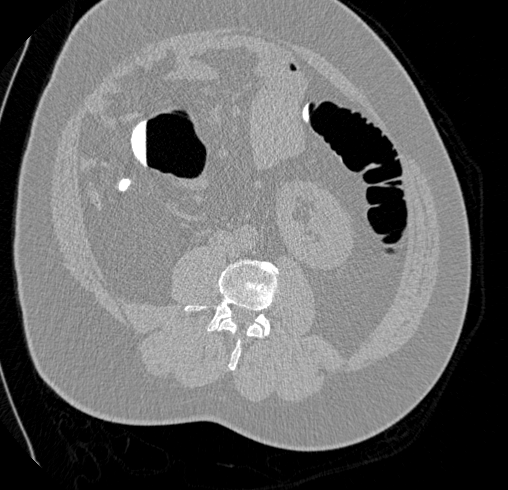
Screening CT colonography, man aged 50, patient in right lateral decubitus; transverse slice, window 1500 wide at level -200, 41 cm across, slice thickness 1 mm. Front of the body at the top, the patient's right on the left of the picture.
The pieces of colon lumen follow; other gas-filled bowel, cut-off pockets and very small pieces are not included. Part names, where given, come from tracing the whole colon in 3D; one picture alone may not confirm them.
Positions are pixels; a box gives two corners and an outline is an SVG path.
The slice lies about 2 cm above the iliac crests. Colon lumen: 4 pieces.
1. Loop of colon, on the patient's right: x1=132 y1=122 x2=144 y2=163; 1.1 cm wide; filled with fluid, tagged (920 HU).
2. Cecum, on the patient's right: x1=147 y1=111 x2=205 y2=177; 4.2 cm wide; filled with gas.
3. Descending colon, on the patient's left: outline M323 102L350 110L352 114L359 113L366 124L371 123L378 128L380 135L387 138L391 149L396 152L393 158L398 159L400 175L368 183L363 175L380 167V163L370 162L358 171L348 168L342 156L311 125L310 104L315 110Z; 3.5 cm wide; gas-filled, no fluid.
4. Descending colon, on the patient's left: x1=366 y1=181 x2=406 y2=243; 2.6 cm wide; no fluid.
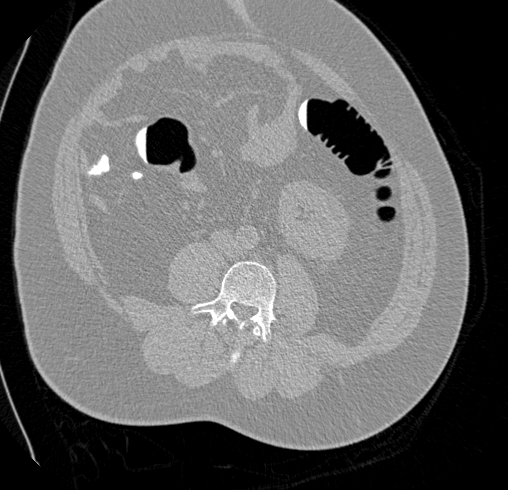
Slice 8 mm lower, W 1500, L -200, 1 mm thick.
Colon lumen: 7 pieces.
1. Loop of colon, on the patient's right: x1=137 y1=129 x2=145 y2=160; 0.6 cm wide; fluid-filled, almost no gas, tagged bright, near 860 HU.
2. Cecum, on the patient's right: x1=147 y1=118 x2=195 y2=172; 3.2 cm wide; gas only.
3. Descending colon, on the patient's left: x1=299 y1=101 x2=306 y2=127; 0.6 cm wide; fluid-filled, almost no gas, contrast-tagged, about 980 HU.
4. Descending colon, on the patient's left: outline M311 99L329 103L339 99L345 101L348 104L346 110L352 107L357 112L355 118L360 116L369 125V130H374L380 137L389 157L382 162L383 158H379L367 173L352 172L345 163L348 154L339 157L340 151H332L334 144L326 145L327 137L322 140V133L315 135L308 129L307 109Z; 3.0 cm wide; no fluid.
5. Descending colon, on the patient's left: x1=375 y1=169 x2=389 y2=177; 0.6 cm wide; gas only.
6. Descending colon, on the patient's left: x1=377 y1=187 x2=390 y2=199; 1.0 cm wide; no fluid.
7. Descending colon, on the patient's left: x1=378 y1=207 x2=394 y2=220; 1.1 cm wide; no fluid.
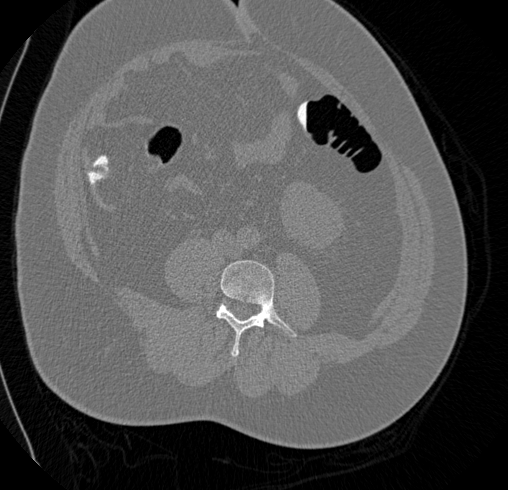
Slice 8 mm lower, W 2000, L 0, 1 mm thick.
3 separate pieces of colon lumen.
1. Cecum, on the patient's right: x1=149 y1=126 x2=180 y2=162; 2.1 cm wide; gas only.
2. Descending colon, on the patient's left: x1=298 y1=102 x2=306 y2=127; 0.6 cm wide; fluid-filled, almost no gas, tagged (950 HU).
3. Descending colon, on the patient's left: outline M326 95L335 97L338 100L336 107L340 109L342 104L376 145L380 160L374 168L359 171L352 160L363 149L362 146L349 156L347 154L351 147L343 153L338 151L346 139L334 148L331 144L337 136L333 135V129L327 132V141L323 144H318L308 131V103L318 101Z; 2.5 cm wide; no fluid.